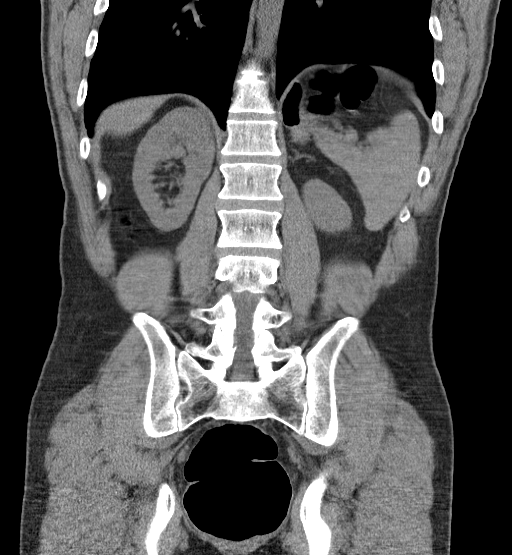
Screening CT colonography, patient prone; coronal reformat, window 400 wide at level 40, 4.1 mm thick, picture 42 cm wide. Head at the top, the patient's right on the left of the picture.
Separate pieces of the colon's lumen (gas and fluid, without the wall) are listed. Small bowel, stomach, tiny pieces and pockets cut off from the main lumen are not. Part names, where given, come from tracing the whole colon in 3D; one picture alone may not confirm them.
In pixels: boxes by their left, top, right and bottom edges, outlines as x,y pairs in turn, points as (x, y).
2 separate pieces of colon lumen.
| Part | Side | Place | Width | Content |
| --- | --- | --- | --- | --- |
| rectum near the sigmoid colon | near the midline | (l=184, t=426, r=290, b=539) | 6.3 cm | no fluid |
| descending colon near the splenic flexure | on the patient's left | (l=341, t=68, r=374, b=106) | 2.1 cm | gas-filled, no fluid |